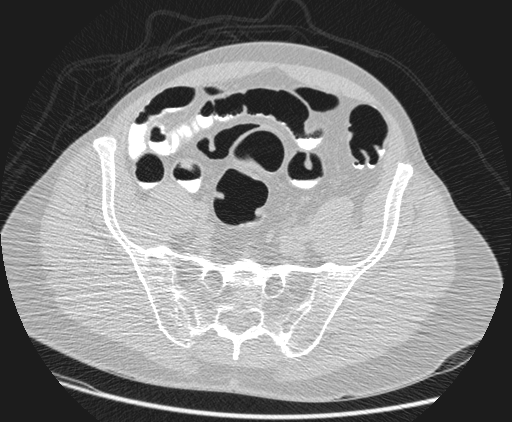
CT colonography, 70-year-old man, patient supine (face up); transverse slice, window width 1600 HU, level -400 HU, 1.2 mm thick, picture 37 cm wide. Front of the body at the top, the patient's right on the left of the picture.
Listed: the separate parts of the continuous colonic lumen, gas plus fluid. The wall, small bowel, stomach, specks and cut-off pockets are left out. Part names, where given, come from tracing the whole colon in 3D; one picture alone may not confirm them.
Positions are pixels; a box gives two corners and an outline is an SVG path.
The slice lies about 7 cm below the iliac crests. 3 separate pieces of colon lumen.
| Part | Side | Place | Width | Content |
| --- | --- | --- | --- | --- |
| sigmoid colon | near the midline | x1=214 y1=169 x2=267 y2=224 | 2.6 cm | gas-filled, no fluid |
| sigmoid colon | near the midline | outline M259 131L269 132L280 141L283 156L279 166L275 170L271 171L266 169L247 153L244 156H239L235 153L237 147L246 137Z | 2.2 cm | gas only |
| sigmoid colon | on the patient's left | x1=349 y1=105 x2=386 y2=163 | 2.4 cm | gas, with bright residue at its wall |